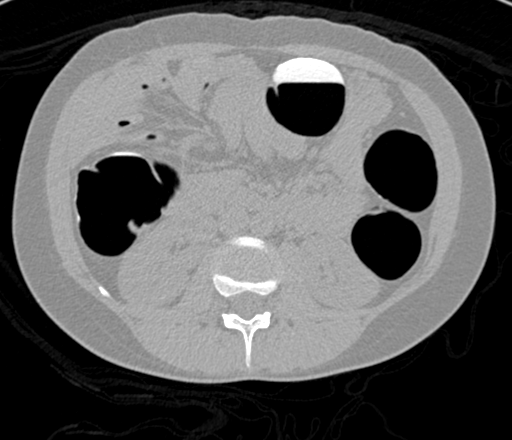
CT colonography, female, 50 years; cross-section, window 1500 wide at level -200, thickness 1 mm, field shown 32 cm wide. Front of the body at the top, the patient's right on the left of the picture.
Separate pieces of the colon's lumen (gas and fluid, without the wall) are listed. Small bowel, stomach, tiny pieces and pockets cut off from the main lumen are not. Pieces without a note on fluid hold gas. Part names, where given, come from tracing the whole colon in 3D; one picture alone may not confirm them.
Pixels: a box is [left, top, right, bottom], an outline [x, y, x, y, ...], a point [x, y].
The fluid lies against the front wall of the bowel, so the patient is prone (face down).
Height: about 7 cm above the top of the iliac crests. Colon lumen: 4 pieces.
Hepatic flexure, on the patient's right, at outline [122, 151, 137, 153, 159, 184, 163, 182, 156, 164, 173, 171, 177, 183, 156, 218, 140, 225, 133, 218, 127, 222, 127, 229, 135, 236, 124, 250, 102, 254, 92, 249, 81, 233, 77, 206, 79, 174, 84, 170, 98, 173, 99, 162]: 3.8 cm wide, under 5% fluid, tagged (430 HU), up to 4 mm deep, fluid at [111, 151, 138, 157]. Transverse colon, on the patient's left, at [267, 57, 343, 135]: 4.0 cm wide, 30% of it is fluid, tagged bright, near 580 HU, up to 19 mm deep, fluid at [273, 57, 343, 86]. Descending colon, on the patient's left, at [352, 211, 420, 279]: 3.8 cm wide. Transverse colon, on the patient's left, at [364, 130, 436, 211]: 4.2 cm wide.